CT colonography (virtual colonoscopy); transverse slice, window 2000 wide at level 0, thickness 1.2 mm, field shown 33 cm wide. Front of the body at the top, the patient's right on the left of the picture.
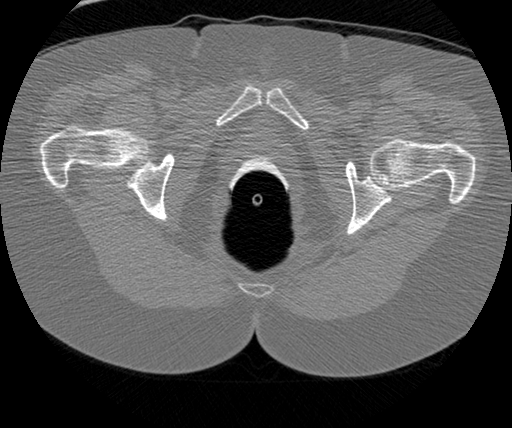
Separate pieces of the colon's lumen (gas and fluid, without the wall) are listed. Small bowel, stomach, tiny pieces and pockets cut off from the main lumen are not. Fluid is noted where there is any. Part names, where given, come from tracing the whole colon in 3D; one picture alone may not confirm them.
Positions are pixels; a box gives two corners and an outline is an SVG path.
Patient prone (face down): fluid settles along the anterior wall.
Height: about 14 cm below the iliac crests. One piece of colon lumen.
1. Rectum, near the midline: x1=224 y1=155 x2=292 y2=269; 4.1 cm wide; about 15% fluid, tagged bright, near 680 HU, fluid at outline M254 155L267 158L283 175L286 181V186L280 181L278 177L277 178L271 173L265 171H252V173H246L242 177L238 178L234 187L230 186L232 178L242 163L250 159Z.